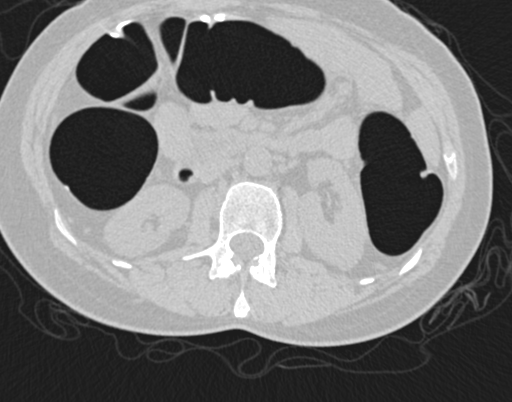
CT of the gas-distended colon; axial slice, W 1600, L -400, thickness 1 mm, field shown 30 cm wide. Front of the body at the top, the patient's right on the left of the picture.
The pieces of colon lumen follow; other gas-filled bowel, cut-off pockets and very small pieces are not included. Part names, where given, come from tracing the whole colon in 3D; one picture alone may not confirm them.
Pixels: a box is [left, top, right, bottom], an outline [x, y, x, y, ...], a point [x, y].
Position: prone (face down), as the fluid layers on the anterior side.
Level: about 9 cm above the top of the iliac crests. 6 separate pieces of colon lumen.
Ascending colon, on the patient's right, at [50, 108, 157, 209]: 5.5 cm wide, no fluid. Transverse colon, on the patient's right, at [77, 21, 156, 100]: 3.6 cm wide, 5% of it is fluid, tagged (650 HU), fluid at [109, 21, 129, 38]. Transverse colon, on the patient's right, at [126, 94, 155, 109]: 0.7 cm wide, gas only. Transverse colon, on the patient's right, at [161, 18, 184, 60]: 1.2 cm wide, no fluid. Transverse colon, across the midline, at [177, 14, 324, 107]: 4.5 cm wide, a little fluid, contrast-tagged, about 520 HU, up to 7 mm deep, fluid at [195, 14, 243, 25]. Descending colon, on the patient's left, at [359, 112, 442, 254]: 4.0 cm wide, gas only.